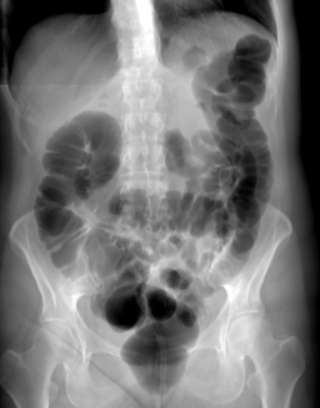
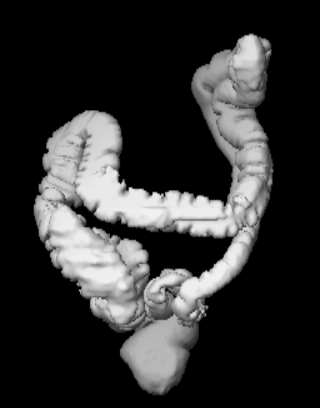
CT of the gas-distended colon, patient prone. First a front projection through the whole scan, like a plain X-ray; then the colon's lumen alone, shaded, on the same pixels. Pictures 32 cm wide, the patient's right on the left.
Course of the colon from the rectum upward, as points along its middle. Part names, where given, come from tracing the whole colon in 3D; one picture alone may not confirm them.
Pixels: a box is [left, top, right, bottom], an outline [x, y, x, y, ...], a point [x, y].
Rectum: [152, 385] -> [142, 351] -> [170, 342] -> [169, 323].
Upper rectum or lowest sigmoid colon: [169, 323] -> [134, 313] -> [122, 304].
Sigmoid colon: [122, 304] -> [157, 302] -> [157, 299] -> [177, 279] -> [169, 278] -> [186, 295] -> [195, 316] -> [182, 309] -> [203, 285] -> [233, 263].
Junction of the sigmoid and descending colon: [233, 263] -> [245, 239] -> [245, 210] -> [241, 194].
Descending colon: [241, 194] -> [241, 159] -> [222, 129] -> [204, 94] -> [228, 69] -> [254, 61].
Splenic flexure: [254, 61] -> [253, 44] -> [254, 70] -> [253, 75].
Transverse colon: [253, 75] -> [246, 90] -> [236, 108] -> [248, 136] -> [256, 169] -> [248, 200] -> [221, 221] -> [183, 214] -> [143, 210] -> [106, 202] -> [94, 176] -> [102, 151].
Right colic (hepatic) flexure: [102, 151] -> [91, 131] -> [69, 150].
Ascending colon: [69, 150] -> [70, 185] -> [53, 216] -> [72, 242] -> [78, 251].
Cecum-ascending junction: [78, 251] -> [113, 265].
Cecum: [113, 265] -> [128, 292] -> [123, 299].
Centerline length 165 cm. Gas 1,300 mL, fluid 100 mL. The largest share of the fluid, 30 mL, is in the cecum-ascending junction. Widest in the cecum, 4.2 cm. Above the top of the iliac crests, the splenic flexure rises 16 cm and the hepatic flexure 7 cm. The transverse colon reaches down to 2 cm below the top of the iliac crests.